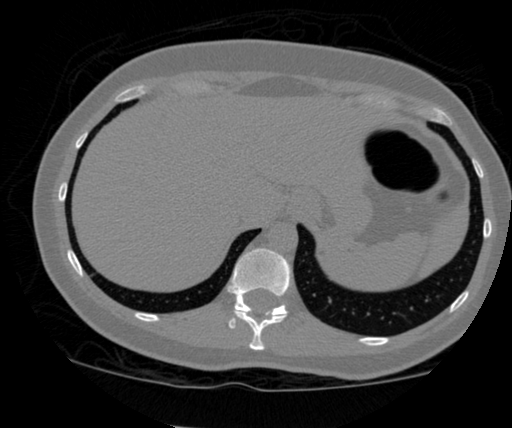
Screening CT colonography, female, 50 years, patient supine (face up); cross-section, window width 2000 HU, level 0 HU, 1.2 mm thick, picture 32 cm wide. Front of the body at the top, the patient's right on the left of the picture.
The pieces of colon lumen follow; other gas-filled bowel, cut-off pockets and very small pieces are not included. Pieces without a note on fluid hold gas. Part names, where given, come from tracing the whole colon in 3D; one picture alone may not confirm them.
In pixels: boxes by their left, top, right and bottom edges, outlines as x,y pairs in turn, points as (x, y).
The slice lies about 16 cm above the iliac crests. The open lumen of the colon shows in one place.
| Part | Side | Place | Width |
| --- | --- | --- | --- |
| splenic flexure running into the transverse colon | on the patient's left | (l=366, t=132, r=437, b=190) | 3.3 cm |